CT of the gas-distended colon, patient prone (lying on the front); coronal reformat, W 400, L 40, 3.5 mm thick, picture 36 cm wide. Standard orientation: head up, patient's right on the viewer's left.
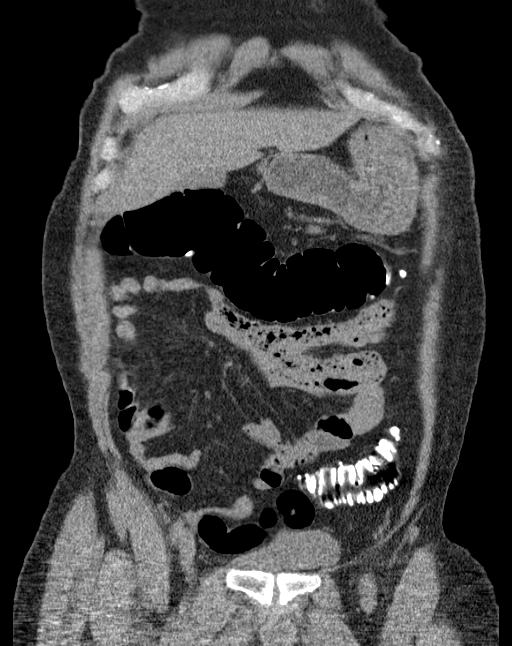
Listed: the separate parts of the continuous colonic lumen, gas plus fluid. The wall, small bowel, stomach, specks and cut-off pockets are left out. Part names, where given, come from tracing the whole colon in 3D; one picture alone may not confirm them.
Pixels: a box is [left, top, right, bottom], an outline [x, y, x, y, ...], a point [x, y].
Colon lumen: 2 pieces.
Loop of colon, across the midline, at outline [188, 191, 218, 191, 231, 198, 242, 215, 234, 229, 250, 221, 264, 235, 261, 244, 271, 247, 258, 267, 275, 260, 272, 278, 282, 265, 289, 270, 290, 258, 303, 258, 309, 250, 331, 251, 341, 270, 338, 251, 356, 245, 378, 258, 384, 283, 367, 290, 356, 306, 344, 302, 290, 320, 266, 319, 237, 305, 224, 284, 214, 282, 212, 268, 197, 268, 195, 247, 173, 255, 142, 253, 133, 244, 125, 252, 106, 248, 103, 236, 112, 220, 118, 218, 130, 235, 125, 213, 176, 194, 183, 198]: 4.0 cm wide, gas-filled; some tagged residue lies along the wall. Loop of colon, on the patient's left, at outline [382, 440, 390, 441, 394, 450, 390, 471, 395, 482, 378, 500, 335, 502, 328, 507, 319, 496, 302, 486, 299, 476, 314, 472, 318, 483, 318, 472, 322, 467, 335, 467, 338, 476, 340, 466, 355, 465, 372, 456]: 2.8 cm wide, filled with fluid, tagged (510 HU).